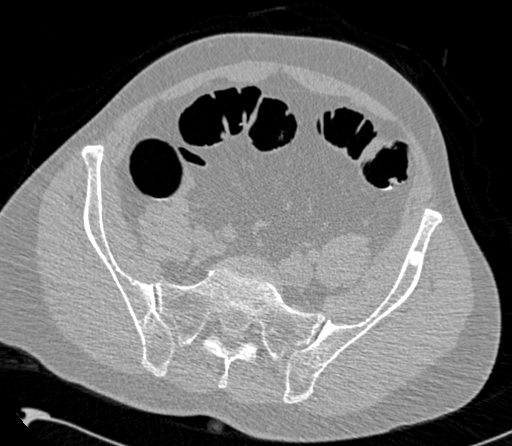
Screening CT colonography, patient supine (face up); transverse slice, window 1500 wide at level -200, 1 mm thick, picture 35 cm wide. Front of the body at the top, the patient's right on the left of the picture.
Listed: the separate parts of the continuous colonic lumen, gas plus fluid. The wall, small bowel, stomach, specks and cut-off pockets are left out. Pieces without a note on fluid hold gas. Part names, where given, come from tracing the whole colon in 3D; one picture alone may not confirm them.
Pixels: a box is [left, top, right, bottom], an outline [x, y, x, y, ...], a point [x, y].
The slice lies about 6 cm below the top of the iliac crests. The open lumen of the colon shows in 5 places.
Cecum near the ascending colon, on the patient's right, at [130, 139, 181, 200]: 3.3 cm wide. Sigmoid colon, on the patient's right, at outline [247, 87, 255, 87, 260, 93, 247, 120, 247, 112, 242, 110, 241, 121, 237, 124, 241, 126, 238, 132, 231, 133, 229, 122, 223, 114, 220, 140, 198, 145, 184, 139, 179, 121, 184, 111, 195, 101, 205, 95, 215, 99, 216, 91, 231, 88, 240, 94]: 2.8 cm wide. Sigmoid colon, near the midline, at [249, 98, 296, 150]: 2.4 cm wide. Sigmoid colon, on the patient's left, at outline [343, 108, 362, 116, 355, 128, 355, 135, 367, 120, 372, 126, 372, 132, 375, 133, 356, 158, 349, 154, 345, 145, 338, 146, 325, 137, 325, 113, 329, 112, 331, 120, 335, 116, 335, 111]: 2.0 cm wide. Sigmoid colon, on the patient's left, at outline [399, 142, 406, 145, 405, 179, 399, 181, 396, 176, 391, 176, 386, 180, 388, 182, 386, 186, 379, 187, 374, 185, 367, 179, 364, 173, 365, 165, 367, 163, 369, 164, 384, 148, 395, 150, 398, 147, 395, 144]: 1.9 cm wide.